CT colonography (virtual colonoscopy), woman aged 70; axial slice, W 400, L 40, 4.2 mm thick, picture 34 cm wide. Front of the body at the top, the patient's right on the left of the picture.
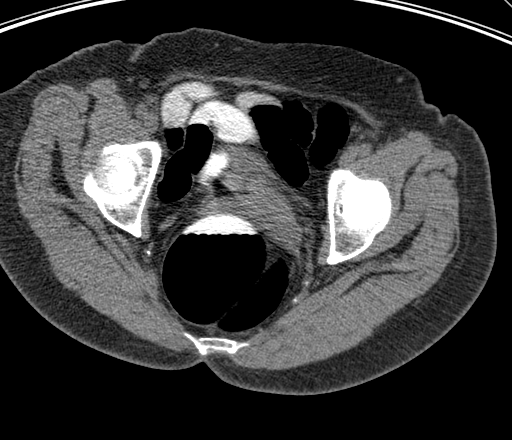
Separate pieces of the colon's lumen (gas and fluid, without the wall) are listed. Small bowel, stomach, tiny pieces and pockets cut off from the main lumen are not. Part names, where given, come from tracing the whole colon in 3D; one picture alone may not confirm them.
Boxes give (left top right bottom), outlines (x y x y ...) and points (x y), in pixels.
Position: prone (face down), as the fluid layers on the anterior side.
The slice lies about 12 cm below the iliac crests. 2 separate pieces of colon lumen.
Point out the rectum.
(164 216 261 320), 5.4 cm wide, about 15% fluid, tagged (290 HU), up to 15 mm deep, fluid at (184 216 254 238).
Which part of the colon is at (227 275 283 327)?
Rectosigmoid region, 1.6 cm wide, filled with gas.